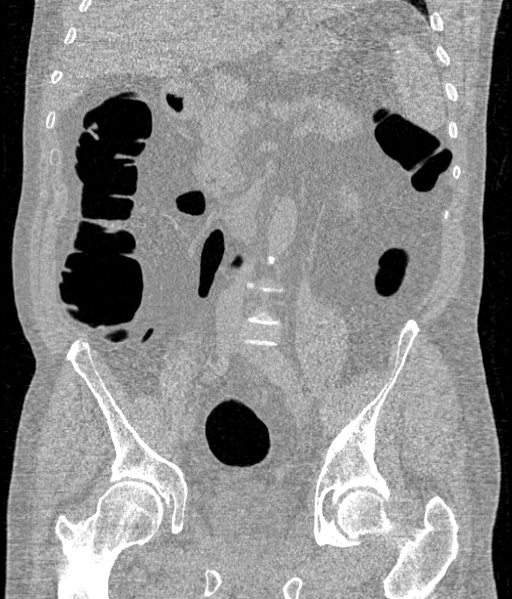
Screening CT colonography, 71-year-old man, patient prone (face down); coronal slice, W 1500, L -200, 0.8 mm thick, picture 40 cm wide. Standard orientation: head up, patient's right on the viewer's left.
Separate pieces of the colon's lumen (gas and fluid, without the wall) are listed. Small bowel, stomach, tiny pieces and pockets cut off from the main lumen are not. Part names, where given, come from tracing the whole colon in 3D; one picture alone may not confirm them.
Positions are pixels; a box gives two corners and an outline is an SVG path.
The open lumen of the colon shows in 8 places.
1. Stretch from the ascending colon to the cecum, on the patient's right: x1=60 y1=221 x2=142 y2=327; 5.5 cm wide; gas-filled, no fluid.
2. Hepatic flexure running into the ascending colon, on the patient's right: x1=76 y1=93 x2=151 y2=219; 3.6 cm wide; gas only.
3. Cecum, on the patient's right: x1=111 y1=331 x2=125 y2=341; 0.6 cm wide; filled with gas.
4. Sigmoid colon, near the midline: x1=206 y1=400 x2=269 y2=466; 4.4 cm wide; gas only.
5. Descending colon, on the patient's left: x1=374 y1=110 x2=387 y2=121; 0.6 cm wide; no fluid.
6. Descending colon, on the patient's left: outline M394 114L427 132L439 144L431 154L409 169L404 168L388 155L375 136L378 124Z; 3.1 cm wide; no fluid.
7. Descending colon, on the patient's left: x1=375 y1=249 x2=406 y2=295; 2.0 cm wide; no fluid.
8. Descending colon, on the patient's left: outline M444 149H447L451 155L448 165L437 175L431 188L426 190H418L412 184L411 179L413 175L428 159L442 152Z; 1.6 cm wide; filled with gas.